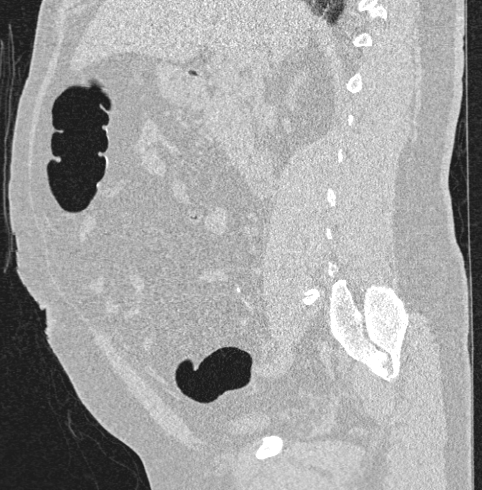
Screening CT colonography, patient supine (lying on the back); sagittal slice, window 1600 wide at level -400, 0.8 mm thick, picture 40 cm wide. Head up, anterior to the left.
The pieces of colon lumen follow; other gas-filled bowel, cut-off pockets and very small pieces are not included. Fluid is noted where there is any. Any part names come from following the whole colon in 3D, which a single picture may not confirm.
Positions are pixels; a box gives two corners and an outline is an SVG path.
The plane lies 3 cm right of the midline. The open lumen of the colon shows in 2 places.
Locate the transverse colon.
x1=47 y1=84 x2=109 y2=211, 3.8 cm wide, gas-filled; some tagged residue lies along the wall.
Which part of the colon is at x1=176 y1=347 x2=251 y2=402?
Sigmoid colon, 3.4 cm wide.